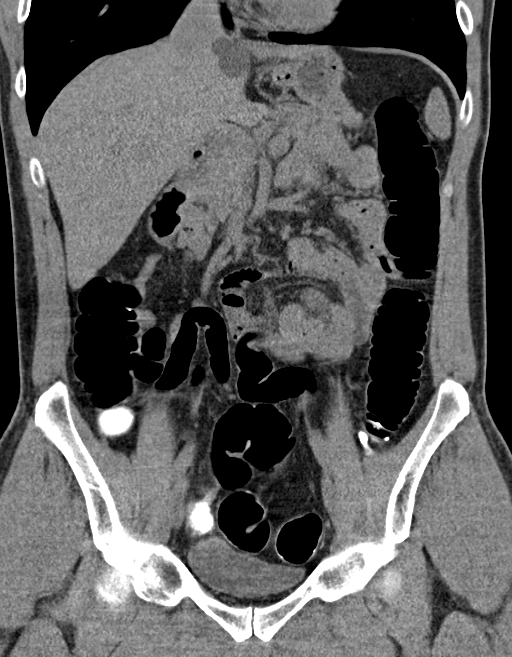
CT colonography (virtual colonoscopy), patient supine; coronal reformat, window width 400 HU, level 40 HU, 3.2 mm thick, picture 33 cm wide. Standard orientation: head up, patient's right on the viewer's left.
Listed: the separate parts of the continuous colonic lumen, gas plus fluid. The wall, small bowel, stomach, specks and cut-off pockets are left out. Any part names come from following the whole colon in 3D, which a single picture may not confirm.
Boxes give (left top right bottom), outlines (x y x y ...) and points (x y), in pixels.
The open lumen of the colon shows in 8 places.
1. Ascending colon, on the patient's right: (76 280 137 405); 2.4 cm wide; filled with gas.
2. Upper cecum or lowest ascending colon, on the patient's right: (99 407 131 432); 1.5 cm wide; fluid-filled, almost no gas, contrast-tagged, about 460 HU.
3. Cecum, on the patient's right: (192 505 211 531); 1.1 cm wide; filled with fluid, tagged (690 HU).
4. Sigmoid colon, near the midline: outline (240 405 249 406 253 411 258 406 273 407 289 428 285 441 290 446 267 465 264 462 258 464 246 456 254 444 249 436 240 450 223 447 221 452 225 457 241 462 247 470 245 480 229 486 223 484 218 475 215 432 221 418); 2.4 cm wide; gas-filled, no fluid.
5. Sigmoid colon, near the midline: outline (240 496 251 498 260 507 261 514 256 519 247 522 242 533 243 537 250 537 264 523 267 527 267 536 259 549 245 549 234 542 221 527 219 518 223 502 228 498); 2.0 cm wide; gas-filled, no fluid.
6. Sigmoid colon, on the patient's left: (278 515 320 561); 2.3 cm wide; gas only.
7. Descending colon near the sigmoid colon, on the patient's left: (369 290 427 421); 3.0 cm wide; no fluid.
8. Descending colon running into the left colic (splenic) flexure, on the patient's left: (378 101 438 274); 3.0 cm wide; gas-filled, no fluid.